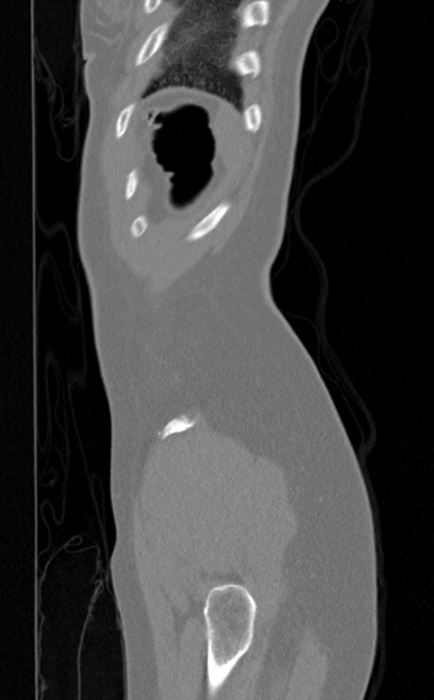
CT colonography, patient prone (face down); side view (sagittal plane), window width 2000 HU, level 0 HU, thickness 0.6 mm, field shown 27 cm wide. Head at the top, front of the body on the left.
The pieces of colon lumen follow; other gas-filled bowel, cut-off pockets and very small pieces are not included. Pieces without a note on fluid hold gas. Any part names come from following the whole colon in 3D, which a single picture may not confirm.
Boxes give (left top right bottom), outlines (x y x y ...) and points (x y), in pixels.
The plane lies 12 cm left of the midline. Colon lumen: one piece.
1. Descending colon running into the splenic flexure: (154 105 213 204); 3.5 cm wide.